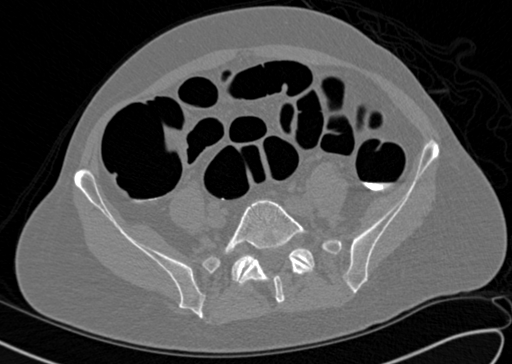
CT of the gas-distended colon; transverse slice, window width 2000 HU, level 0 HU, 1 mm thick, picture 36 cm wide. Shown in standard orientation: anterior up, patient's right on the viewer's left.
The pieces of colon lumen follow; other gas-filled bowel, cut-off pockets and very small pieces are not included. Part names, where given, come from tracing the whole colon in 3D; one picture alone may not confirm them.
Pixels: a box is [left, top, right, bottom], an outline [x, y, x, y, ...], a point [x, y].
Position: supine, as the fluid layers on the back side.
Height: about 3 cm below the top of the iliac crests. Colon lumen: 6 pieces.
Cecum near the ascending colon, on the patient's right, at [102, 97, 183, 198]: 4.3 cm wide, gas, with bright residue at its wall. Sigmoid colon, near the midline, at [204, 146, 264, 198]: 2.8 cm wide, filled with gas. Sigmoid colon, near the midline, at [264, 136, 297, 179]: 2.1 cm wide, gas only. Sigmoid colon, near the midline, at [281, 104, 292, 132]: 0.8 cm wide, filled with gas. Sigmoid-descending junction, on the patient's left, at [356, 139, 404, 189]: 2.7 cm wide, 10% of it is fluid, contrast-tagged, about 1360 HU, up to 7 mm deep, fluid at [362, 180, 393, 189]. Sigmoid-descending junction, on the patient's left, at [370, 114, 380, 127]: 0.7 cm wide, gas only.